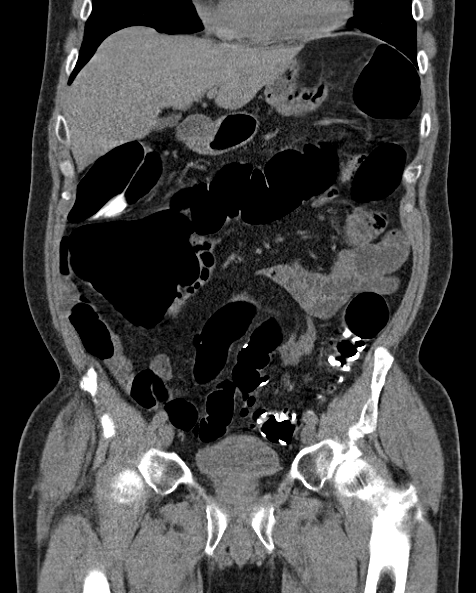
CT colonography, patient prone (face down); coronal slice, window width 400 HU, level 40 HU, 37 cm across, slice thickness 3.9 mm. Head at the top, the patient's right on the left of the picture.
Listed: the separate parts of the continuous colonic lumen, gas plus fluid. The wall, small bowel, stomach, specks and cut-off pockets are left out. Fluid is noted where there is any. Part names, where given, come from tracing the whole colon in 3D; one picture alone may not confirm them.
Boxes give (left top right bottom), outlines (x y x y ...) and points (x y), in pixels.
12 separate pieces of colon lumen.
1. Colon, on the patient's right: outline (130 143 140 145 142 156 124 186 91 214 79 220 71 220 69 215 76 204 81 181 101 158 117 147); 2.8 cm wide.
2. Colon, on the patient's right: (70 211 197 326); 6.8 cm wide.
3. Colon, on the patient's right: outline (119 198 123 199 125 202 125 206 121 211 113 215 97 214 112 201); 1.0 cm wide; fluid-filled, almost no gas, contrast-tagged, about 400 HU.
4. Colon, on the patient's right: outline (148 156 156 159 159 166 158 175 145 192 135 199 131 199 129 198 128 189 132 181 146 162); 1.5 cm wide.
5. Colon, across the midline: outline (325 146 334 158 332 180 278 217 248 221 239 206 236 212 227 212 216 229 200 233 190 203 172 206 176 196 189 190 204 186 209 193 210 185 228 167 249 167 248 182 254 171 259 171 269 190 266 169 272 159 287 152 306 157 308 147 322 153); 3.6 cm wide.
6. Colon, near the midline: outline (235 304 244 305 249 309 248 322 242 333 226 345 222 365 210 377 199 379 196 375 196 364 199 348 204 341 203 331 213 316); 2.4 cm wide.
7. Colon, near the midline: outline (268 324 274 328 277 337 276 341 265 352 267 362 260 368 253 368 258 375 258 379 264 377 266 379 251 389 244 389 234 378 234 369 239 363 239 354 249 345 254 333); 1.8 cm wide; gas, with bright residue at its wall.
8. Colon, on the patient's left: outline (264 413 279 414 280 416 278 418 280 420 284 416 288 417 286 420 289 422 292 429 290 438 287 442 283 439 280 442 279 440 281 439 278 438 280 436 276 434 272 435 275 436 277 440 272 440 268 437 269 433 267 431 264 431 263 426 272 417 261 416); 1.4 cm wide; about 15% fluid, contrast-tagged, about 950 HU, fluid at (261 413 288 420).
9. Colon, on the patient's left: (339 343 354 355); 0.8 cm wide; gas, with bright residue at its wall.
10. Colon, on the patient's left: (347 293 387 337); 3.0 cm wide.
11. Colon, on the patient's left: (355 45 418 117); 4.7 cm wide.
12. Colon, on the patient's left: (356 144 403 198); 3.0 cm wide.